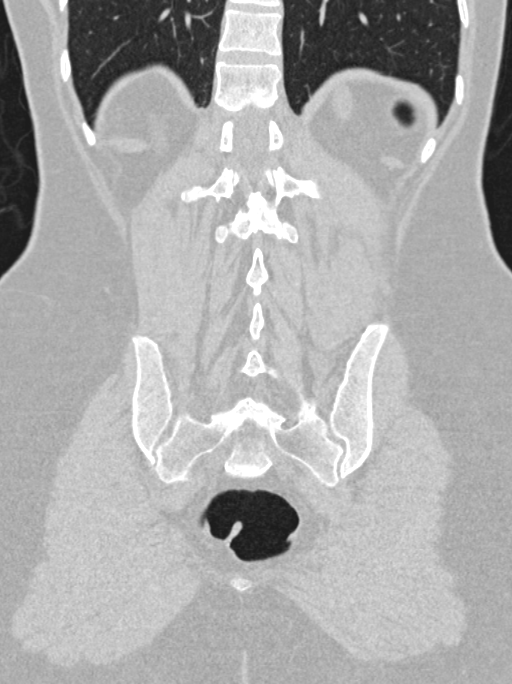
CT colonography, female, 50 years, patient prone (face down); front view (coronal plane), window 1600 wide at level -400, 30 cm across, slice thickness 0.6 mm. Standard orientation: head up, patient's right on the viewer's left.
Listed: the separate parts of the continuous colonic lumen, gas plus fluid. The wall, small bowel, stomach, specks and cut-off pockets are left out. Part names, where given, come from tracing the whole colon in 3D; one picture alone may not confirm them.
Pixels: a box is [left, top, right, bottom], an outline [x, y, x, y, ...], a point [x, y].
2 separate pieces of colon lumen.
| Part | Side | Place | Width | Content |
| --- | --- | --- | --- | --- |
| sigmoid colon near the rectum | near the midline | [206, 490, 297, 560] | 2.9 cm | filled with gas |
| descending colon | on the patient's left | [397, 105, 410, 122] | 0.7 cm | gas only |